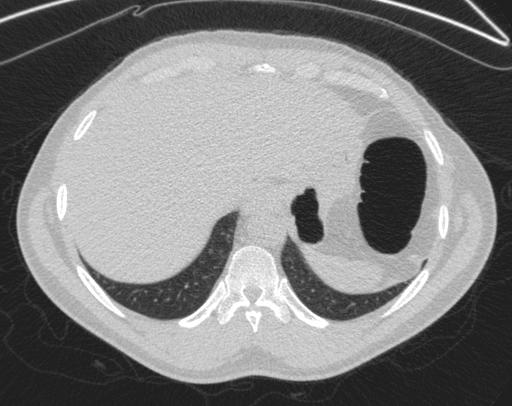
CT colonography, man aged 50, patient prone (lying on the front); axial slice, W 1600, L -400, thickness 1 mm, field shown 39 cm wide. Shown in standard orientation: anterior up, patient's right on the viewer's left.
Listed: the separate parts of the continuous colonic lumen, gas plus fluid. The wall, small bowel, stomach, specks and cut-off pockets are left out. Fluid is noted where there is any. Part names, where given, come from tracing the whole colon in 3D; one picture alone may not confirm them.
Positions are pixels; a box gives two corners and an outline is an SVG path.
Level: about 21 cm above the iliac crests. Colon lumen: one piece.
1. Descending colon running into the splenic flexure, on the patient's left: x1=358 y1=138 x2=425 y2=252; 4.6 cm wide.